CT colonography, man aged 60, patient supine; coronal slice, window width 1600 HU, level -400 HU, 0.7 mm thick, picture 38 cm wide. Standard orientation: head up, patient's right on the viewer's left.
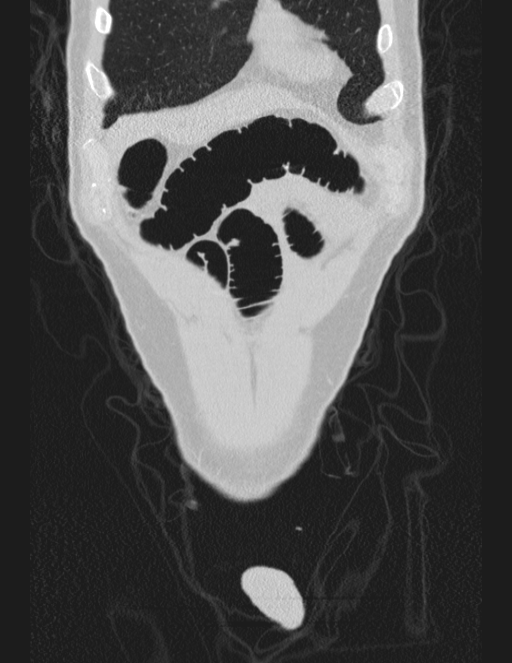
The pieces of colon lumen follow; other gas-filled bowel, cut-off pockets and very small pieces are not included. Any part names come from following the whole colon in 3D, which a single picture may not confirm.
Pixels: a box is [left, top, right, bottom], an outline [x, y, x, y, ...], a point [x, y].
2 separate pieces of colon lumen.
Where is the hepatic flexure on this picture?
On the patient's right, [119, 139, 166, 207], 3.0 cm wide, gas only.
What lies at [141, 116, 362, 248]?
Transverse colon, 4.0 cm wide, filled with gas.